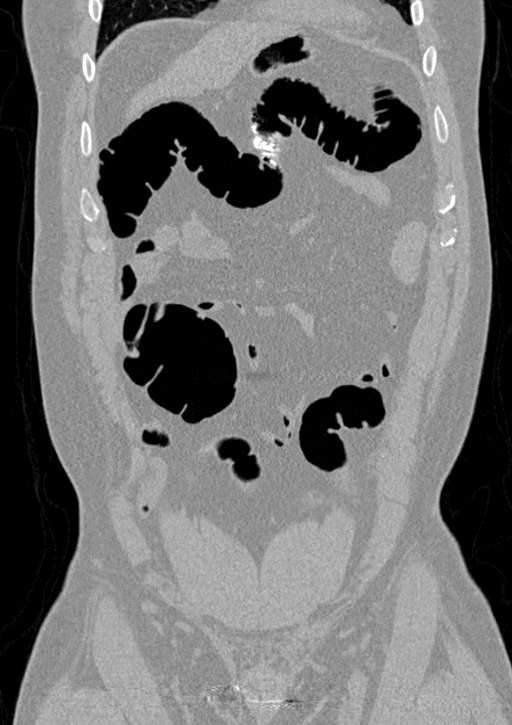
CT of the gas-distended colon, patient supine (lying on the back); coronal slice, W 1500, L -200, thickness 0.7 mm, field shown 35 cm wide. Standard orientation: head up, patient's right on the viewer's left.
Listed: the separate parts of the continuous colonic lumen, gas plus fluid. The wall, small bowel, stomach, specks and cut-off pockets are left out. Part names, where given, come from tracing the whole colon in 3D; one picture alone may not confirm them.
Pixels: a box is [left, top, right, bottom], an outline [x, y, x, y, ...], a point [x, y].
The open lumen of the colon shows in 6 places.
Transverse colon, on the patient's right, at outline [171, 102, 206, 119, 239, 159, 251, 154, 260, 171, 264, 165, 277, 169, 281, 187, 272, 199, 237, 207, 227, 201, 228, 189, 216, 196, 203, 185, 198, 178, 203, 166, 190, 170, 182, 154, 187, 146, 174, 137, 177, 150, 168, 150, 175, 157, 168, 175, 156, 189, 143, 183, 151, 194, 138, 215, 124, 212, 135, 225, 119, 237, 98, 189, 100, 153, 114, 154, 112, 139, 150, 109]: 3.7 cm wide, filled with gas. Cecum, on the patient's right, at [124, 304, 235, 422]: 4.9 cm wide, filled with gas. Cecum near the ascending colon, on the patient's right, at outline [136, 305, 145, 306, 144, 313, 132, 340, 125, 340, 124, 322, 128, 312]: 1.1 cm wide, no fluid. Sigmoid colon, near the midline, at outline [231, 438, 233, 440, 243, 441, 248, 445, 249, 449, 246, 455, 254, 456, 254, 462, 258, 467, 257, 475, 255, 477, 241, 477, 235, 471, 234, 464, 236, 462, 229, 456, 222, 457, 220, 455, 219, 448, 222, 443, 226, 440, 230, 440]: 1.4 cm wide, filled with gas. Transverse colon near the splenic flexure, on the patient's left, at outline [284, 78, 316, 88, 344, 119, 363, 122, 362, 132, 369, 125, 377, 132, 386, 129, 391, 121, 376, 119, 389, 108, 375, 104, 396, 99, 417, 116, 420, 137, 411, 151, 381, 170, 360, 170, 357, 153, 351, 164, 336, 157, 338, 139, 331, 153, 323, 149, 324, 141, 319, 144, 321, 118, 312, 138, 302, 130, 305, 114, 298, 125, 295, 116, 291, 121, 280, 113, 290, 132, 278, 131, 272, 147, 279, 151, 264, 154, 253, 143, 259, 135, 252, 128, 261, 124, 254, 114, 274, 81]: 2.5 cm wide, 5% of it is fluid, contrast-tagged, about 460 HU, fluid at [252, 126, 279, 156]. Sigmoid colon near the descending colon, on the patient's left, at outline [347, 385, 376, 390, 381, 399, 383, 417, 373, 426, 363, 419, 361, 427, 349, 427, 344, 424, 342, 414, 336, 411, 334, 418, 339, 427, 328, 427, 326, 432, 339, 438, 344, 460, 331, 470, 323, 469, 309, 461, 301, 447, 303, 415, 315, 401, 328, 398, 338, 387]: 2.4 cm wide, no fluid.